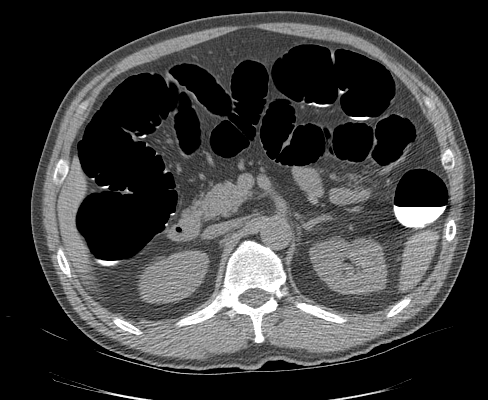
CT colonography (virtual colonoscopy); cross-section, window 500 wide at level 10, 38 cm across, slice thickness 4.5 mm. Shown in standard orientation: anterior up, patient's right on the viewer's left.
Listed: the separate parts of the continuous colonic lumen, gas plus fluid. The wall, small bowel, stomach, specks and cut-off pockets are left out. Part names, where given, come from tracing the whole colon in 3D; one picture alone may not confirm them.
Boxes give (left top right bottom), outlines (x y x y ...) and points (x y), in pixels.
The fluid lies against the back wall of the bowel, so the patient is supine (face up).
The slice lies about 13 cm above the iliac crests. 3 separate pieces of colon lumen.
Transverse colon running into the right colic (hepatic) flexure, on the patient's right, at outline (143 74 158 76 173 90 173 105 164 116 156 113 159 123 148 119 150 131 114 122 134 144 151 149 152 158 160 157 160 175 169 173 174 185 164 189 175 192 174 210 132 254 109 248 118 258 106 264 78 225 80 208 94 194 100 207 105 192 135 191 99 184 99 170 93 176 84 170 79 142 114 91): 4.2 cm wide, a little fluid, tagged bright, near 220 HU, up to 5 mm deep, fluid at (100 258 113 264). Transverse colon, on the patient's left, at (273 46 393 115): 3.7 cm wide, gas-filled; some tagged residue lies along the wall. Descending colon, on the patient's left, at (395 171 446 226): 3.9 cm wide, 35% of it is fluid, contrast-tagged, about 1120 HU, up to 18 mm deep, fluid at (395 204 444 226).